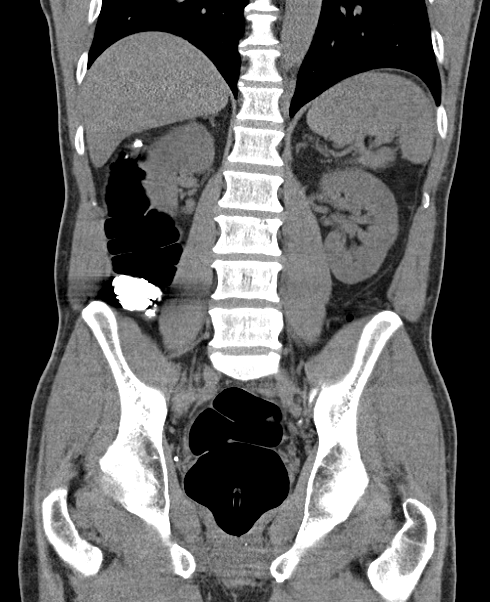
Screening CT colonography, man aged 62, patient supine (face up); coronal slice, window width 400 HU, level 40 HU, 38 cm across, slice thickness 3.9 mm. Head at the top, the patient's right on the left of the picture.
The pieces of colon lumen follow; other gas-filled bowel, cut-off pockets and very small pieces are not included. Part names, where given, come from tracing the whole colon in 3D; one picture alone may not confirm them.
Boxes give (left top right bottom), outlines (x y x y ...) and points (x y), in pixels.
The open lumen of the colon shows in 2 places.
Ascending colon near the cecum, on the patient's right, at outline (131 166 141 172 137 182 146 206 141 216 145 218 152 211 169 221 176 232 175 240 156 248 177 245 180 251 176 262 170 265 174 269 167 284 144 278 161 292 158 299 147 299 146 308 154 309 149 313 125 307 115 292 115 277 145 277 115 270 115 257 135 252 111 252 109 242 120 236 108 237 106 231 107 220 116 217 110 213 109 201 115 174): 2.8 cm wide, 20% of it is fluid, tagged (2890 HU), fluid at (113 276 161 312). Rectum near the sigmoid colon, near the midline, at outline (226 389 239 389 272 404 278 414 273 410 262 421 278 427 280 436 271 445 230 436 223 443 269 450 278 457 287 479 282 500 264 510 239 533 224 529 213 511 190 496 185 487 187 474 212 451 208 447 197 454 191 446 191 431 197 419 211 411 237 424 214 405) (less an island that is not lumen, at outline (236 483 239 483 240 486 244 489 242 491 243 494 241 510 238 517 235 519 233 517 231 509 232 495 230 489)): 3.6 cm wide, filled with gas.